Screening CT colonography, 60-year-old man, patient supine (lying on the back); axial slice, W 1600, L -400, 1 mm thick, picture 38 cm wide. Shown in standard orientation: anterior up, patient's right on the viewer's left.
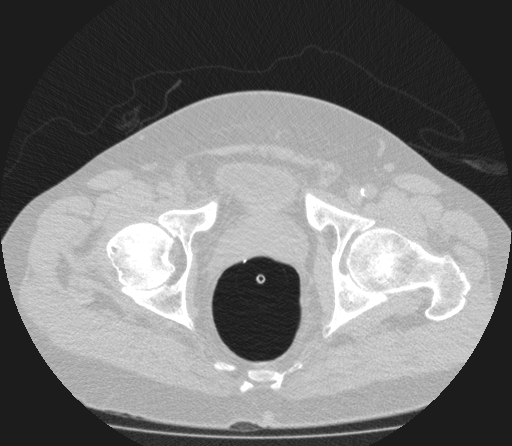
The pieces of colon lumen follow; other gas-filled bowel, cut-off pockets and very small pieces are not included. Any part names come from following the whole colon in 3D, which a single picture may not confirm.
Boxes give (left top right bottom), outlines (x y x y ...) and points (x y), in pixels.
Level: about 16 cm below the iliac crests. The open lumen of the colon shows in one place.
1. Rectum, near the midline: (213 258 299 360); 6.4 cm wide; filled with gas.